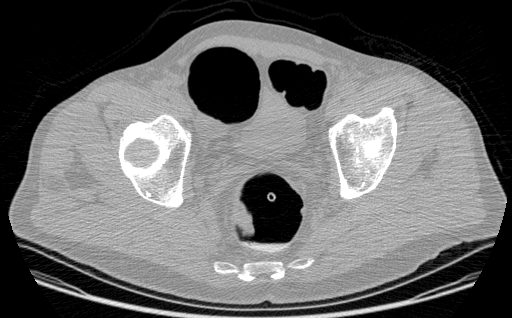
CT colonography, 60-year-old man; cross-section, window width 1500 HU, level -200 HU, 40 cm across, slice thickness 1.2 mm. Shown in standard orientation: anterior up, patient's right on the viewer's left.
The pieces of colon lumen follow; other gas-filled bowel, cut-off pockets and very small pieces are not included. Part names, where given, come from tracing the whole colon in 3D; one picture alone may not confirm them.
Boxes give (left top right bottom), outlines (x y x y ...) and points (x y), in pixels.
The fluid lies against the back wall of the bowel, so the patient is supine.
The slice lies about 12 cm below the iliac crests. The open lumen of the colon shows in 3 places.
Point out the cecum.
On the patient's right, (188 47 259 122), 5.5 cm wide, gas-filled, no fluid.
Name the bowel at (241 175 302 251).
Rectum, 3.8 cm wide, about 10% fluid, contrast-tagged, about 270 HU, up to 9 mm deep, fluid at (242 240 288 251).
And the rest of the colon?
Sigmoid colon, near the midline, (269 60 325 109), 2.7 cm wide, gas only.